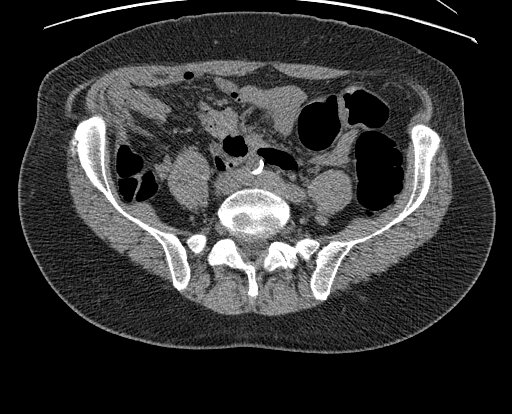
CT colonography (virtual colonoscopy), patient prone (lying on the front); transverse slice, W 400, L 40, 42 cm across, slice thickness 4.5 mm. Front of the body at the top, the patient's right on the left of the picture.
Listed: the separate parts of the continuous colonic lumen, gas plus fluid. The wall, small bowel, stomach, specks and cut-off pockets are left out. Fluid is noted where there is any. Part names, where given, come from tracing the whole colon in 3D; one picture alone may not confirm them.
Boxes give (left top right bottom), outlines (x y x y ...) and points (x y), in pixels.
Level: about 4 cm below the iliac crests. The open lumen of the colon shows in 3 places.
1. Transverse colon, on the patient's left: (299 96 338 148); 3.0 cm wide.
2. Transverse colon, on the patient's left: (346 91 387 125); 2.2 cm wide.
3. Junction of the sigmoid and descending colon, on the patient's left: (357 132 401 208); 2.9 cm wide.
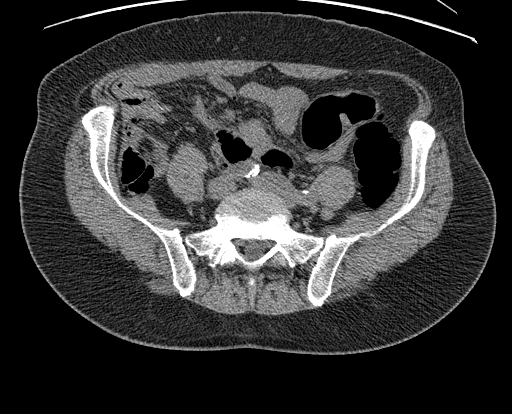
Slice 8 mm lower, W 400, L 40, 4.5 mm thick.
Colon lumen: 2 pieces.
1. Transverse colon, on the patient's left: outline (351 95 369 99 373 104 373 112 369 116 352 120 346 111 339 110 337 112 338 135 323 147 310 145 304 138 304 121 312 105 330 96 336 98 342 105); 2.9 cm wide.
2. Junction of the sigmoid and descending colon, on the patient's left: outline (371 123 379 125 384 129 385 137 397 143 398 149 393 150 391 154 398 156 399 160 398 166 390 170 394 179 392 186 385 190 382 198 374 202 368 200 363 192 381 190 370 184 361 183 360 174 365 170 357 164 355 155 355 145 370 136 368 133 360 135 359 130); 2.8 cm wide.
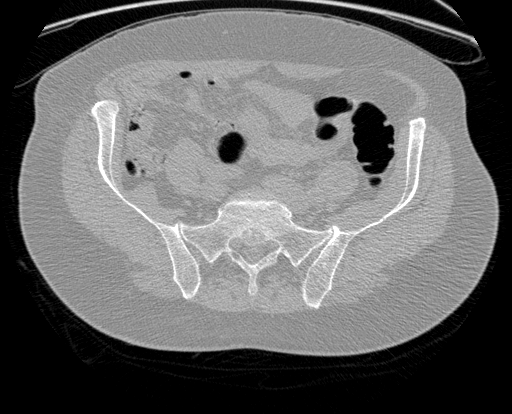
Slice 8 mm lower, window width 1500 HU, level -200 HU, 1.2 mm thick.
4 separate pieces of colon lumen.
1. Sigmoid colon, near the midline: (219 133 242 161); 1.4 cm wide.
2. Transverse colon, on the patient's left: (316 97 350 115); 1.4 cm wide.
3. Transverse colon, on the patient's left: (318 125 335 138); 1.0 cm wide.
4. Sigmoid colon near the descending colon, on the patient's left: (352 103 393 173); 2.7 cm wide.